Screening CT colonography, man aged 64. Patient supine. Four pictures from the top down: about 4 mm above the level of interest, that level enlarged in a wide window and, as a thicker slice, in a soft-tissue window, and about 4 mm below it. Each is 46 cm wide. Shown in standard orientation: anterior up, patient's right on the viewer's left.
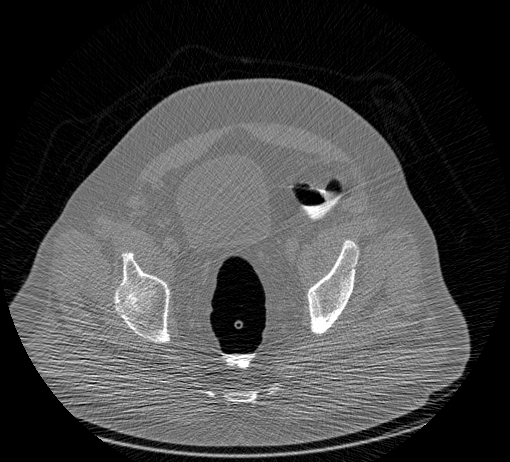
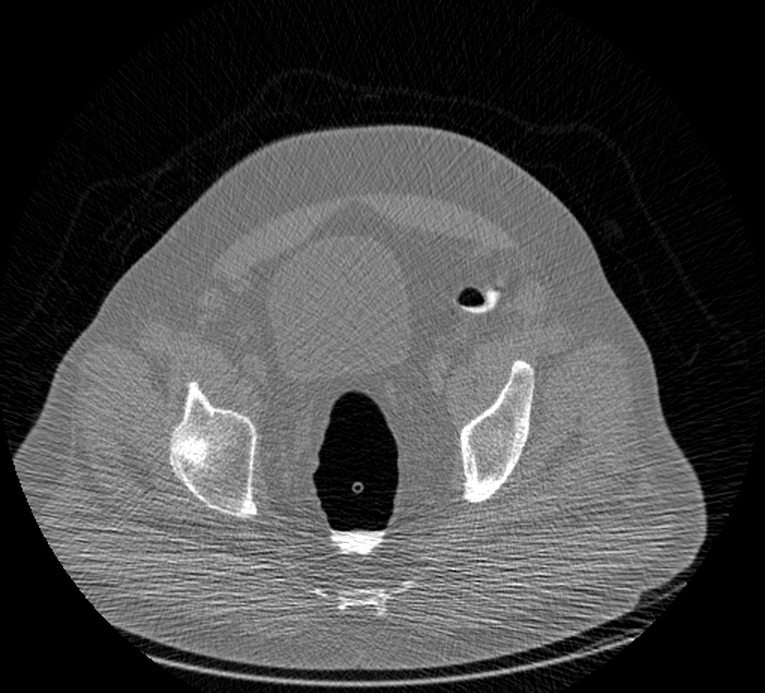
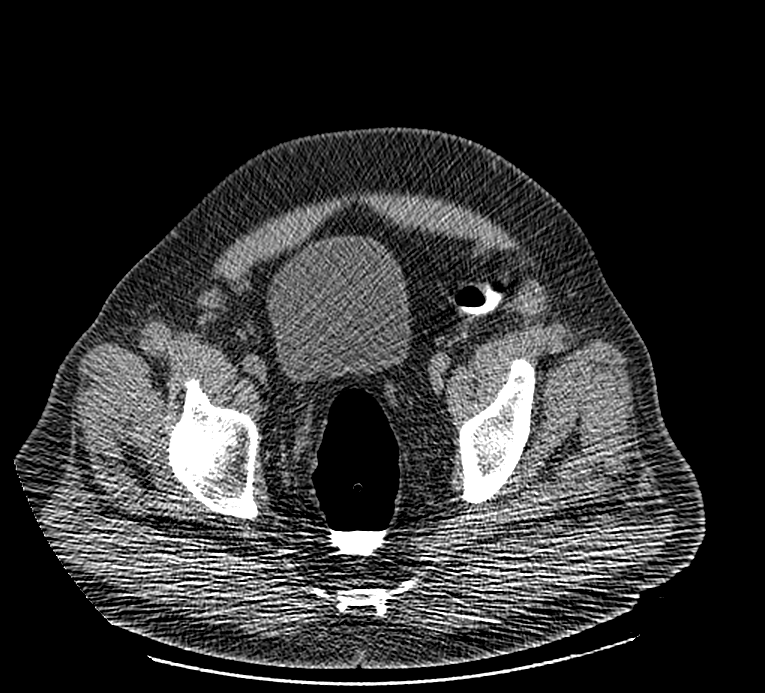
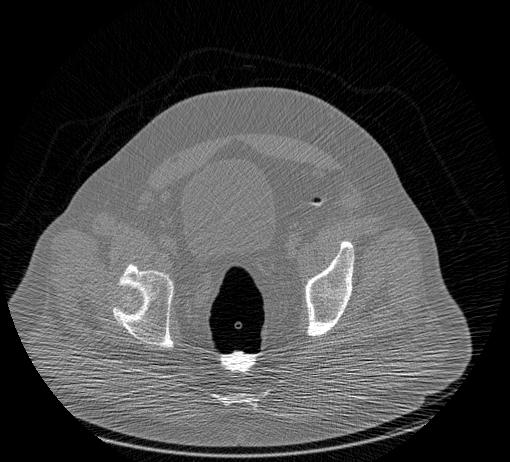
Height: about 13 cm below the top of the iliac crests.
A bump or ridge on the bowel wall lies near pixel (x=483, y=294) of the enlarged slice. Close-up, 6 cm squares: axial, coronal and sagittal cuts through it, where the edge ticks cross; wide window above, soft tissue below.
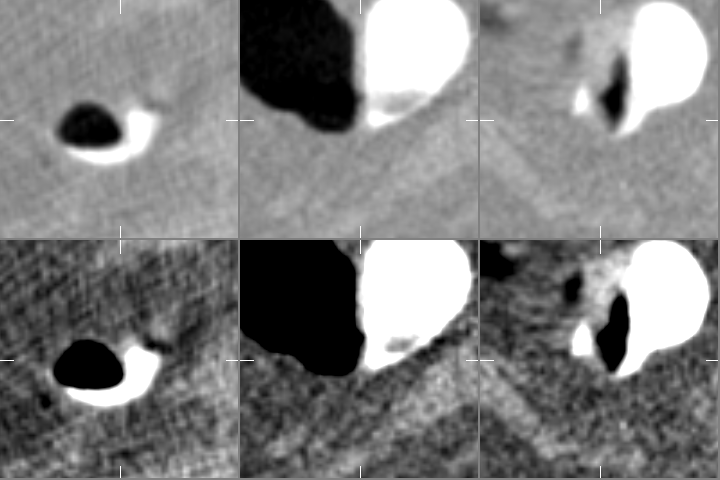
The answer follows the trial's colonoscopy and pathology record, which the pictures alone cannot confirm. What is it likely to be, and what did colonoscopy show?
No polyp was recorded on CT colonography or optical colonoscopy, so a look-alike is likely.